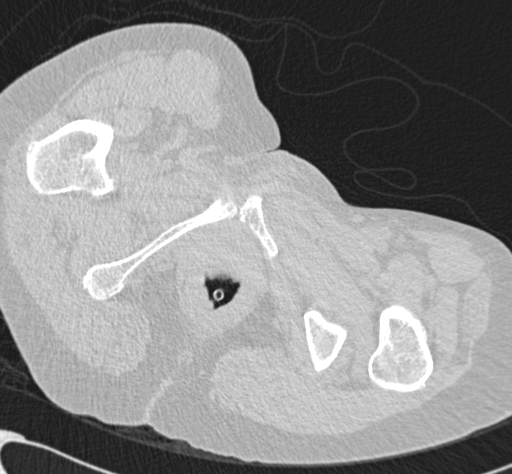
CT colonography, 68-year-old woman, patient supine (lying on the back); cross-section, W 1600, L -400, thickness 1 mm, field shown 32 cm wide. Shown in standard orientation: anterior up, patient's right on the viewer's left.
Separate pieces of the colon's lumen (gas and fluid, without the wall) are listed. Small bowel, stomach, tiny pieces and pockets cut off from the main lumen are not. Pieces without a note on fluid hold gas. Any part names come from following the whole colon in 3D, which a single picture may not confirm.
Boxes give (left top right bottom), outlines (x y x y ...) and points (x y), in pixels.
Level: about 19 cm below the top of the iliac crests. Colon lumen: one piece.
1. Rectum: outline (216 279 220 282 228 280 230 284 237 283 238 286 228 301 215 307 215 301 219 302 224 298 224 289 221 287 214 289 211 294 212 298 209 295 209 290 206 285 206 281 212 281); 0.7 cm wide.